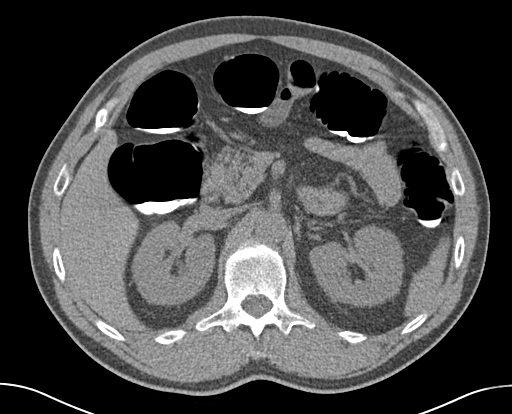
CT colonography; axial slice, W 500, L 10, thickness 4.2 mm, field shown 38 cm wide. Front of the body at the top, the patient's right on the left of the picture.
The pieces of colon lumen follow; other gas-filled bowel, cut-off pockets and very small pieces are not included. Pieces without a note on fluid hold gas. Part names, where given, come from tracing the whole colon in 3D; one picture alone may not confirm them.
Positions are pixels; a box gives two corners and an outline is an SVG path.
The fluid lies against the back wall of the bowel, so the patient is supine (lying on the back).
The slice lies about 11 cm above the top of the iliac crests. 5 separate pieces of colon lumen.
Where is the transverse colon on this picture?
On the patient's right, x1=128 y1=71 x2=196 y2=133, 4.1 cm wide, about 10% fluid, tagged bright, near 740 HU, fluid at x1=146 y1=120 x2=187 y2=133; near the midline, x1=222 y1=55 x2=277 y2=112, 3.9 cm wide, fluid fills about 5%, contrast-tagged, about 1310 HU, up to 5 mm deep, fluid at x1=237 y1=106 x2=266 y2=112; on the patient's left, outline M331 73H336L337 80L346 74L367 87L368 94L375 90L384 97L385 105L378 109L382 115L371 137L352 141L332 132L330 122H324L322 114L317 116L318 106L316 103L313 105V101L326 87Z, 3.7 cm wide, about 5% fluid, tagged bright, near 1040 HU, fluid at x1=332 y1=130 x2=369 y2=142.
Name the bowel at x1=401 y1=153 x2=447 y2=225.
Descending colon, 2.4 cm wide, fluid fills about 5%, tagged bright, near 910 HU, up to 7 mm deep, fluid at x1=422 y1=216 x2=439 y2=225.
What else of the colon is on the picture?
Ascending colon near the hepatic flexure, on the patient's right, x1=110 y1=141 x2=201 y2=212, 4.8 cm wide, about 10% fluid, contrast-tagged, about 1040 HU, up to 13 mm deep, fluid at x1=136 y1=195 x2=194 y2=212.